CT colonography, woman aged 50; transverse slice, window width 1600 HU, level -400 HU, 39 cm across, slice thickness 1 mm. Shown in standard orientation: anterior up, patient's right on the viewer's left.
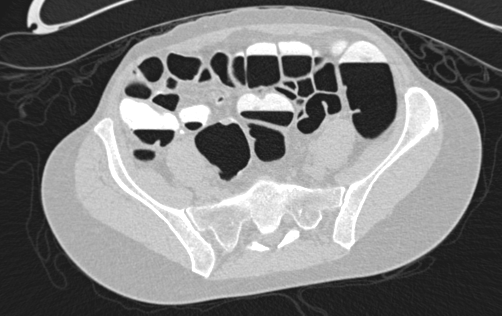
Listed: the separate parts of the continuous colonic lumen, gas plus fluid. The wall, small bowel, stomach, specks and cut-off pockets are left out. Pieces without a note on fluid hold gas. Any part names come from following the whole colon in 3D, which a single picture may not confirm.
Boxes give (left top right bottom), outlines (x y x y ...) and points (x y), in pixels.
Patient prone (face down): fluid settles along the front wall.
Height: about 4 cm below the top of the iliac crests. Colon lumen: 6 pieces.
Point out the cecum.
On the patient's right, (134 150 153 159), 0.7 cm wide.
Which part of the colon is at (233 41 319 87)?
Transverse colon, 2.4 cm wide, 35% of it is fluid, contrast-tagged, about 440 HU, up to 13 mm deep, fluid at (236 41 319 57).
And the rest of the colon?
Sigmoid colon, on the patient's right, (195 123 249 179), 3.2 cm wide.
Sigmoid colon, near the midline, (240 91 292 125), 2.3 cm wide, fluid fills about 65%, contrast-tagged, about 350 HU, up to 17 mm deep, fluid at (240 91 292 112).
Sigmoid colon, near the midline, (249 124 284 160), 2.2 cm wide.
Sigmoid colon near the descending colon, on the patient's left, (339 41 395 137), 3.8 cm wide, fluid fills about 20%, tagged bright, near 330 HU, up to 19 mm deep, fluid at (339 41 388 64).